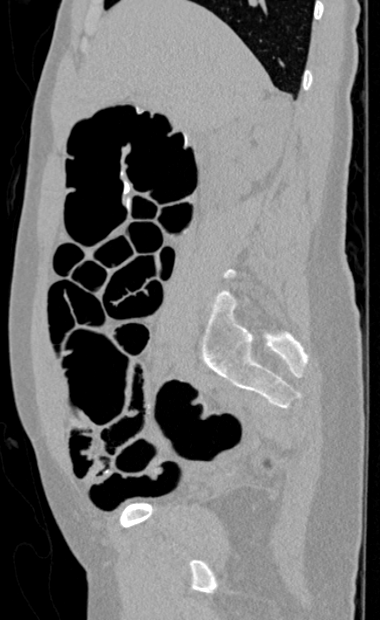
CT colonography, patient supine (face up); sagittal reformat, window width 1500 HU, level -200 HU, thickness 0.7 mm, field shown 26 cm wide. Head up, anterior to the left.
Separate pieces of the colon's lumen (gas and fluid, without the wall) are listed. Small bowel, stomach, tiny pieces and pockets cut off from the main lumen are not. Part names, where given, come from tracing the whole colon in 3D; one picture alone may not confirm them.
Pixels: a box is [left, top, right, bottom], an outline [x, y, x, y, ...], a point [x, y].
The plane lies 5 cm right of the midline. Colon lumen: 4 pieces.
| Part | Place | Width | Content |
| --- | --- | --- | --- |
| cecum | [63, 330, 127, 424] | 3.9 cm | no fluid |
| stretch from the transverse colon to the ascending colon | outline [125, 105, 132, 106, 137, 115, 146, 111, 150, 118, 155, 113, 164, 116, 171, 129, 167, 137, 181, 133, 182, 148, 190, 147, 192, 152, 195, 187, 185, 196, 165, 203, 153, 198, 151, 189, 136, 190, 126, 171, 129, 166, 125, 160, 132, 149, 127, 142, 120, 147, 118, 173, 118, 178, 129, 187, 126, 194, 120, 195, 125, 218, 104, 238, 84, 245, 72, 238, 65, 225, 66, 198, 76, 191, 74, 186, 66, 185, 66, 160, 75, 158, 67, 151, 68, 139, 81, 120, 101, 110] | 3.8 cm | under 5% fluid, contrast-tagged, about 880 HU, up to 5 mm deep, fluid at [122, 181, 129, 194] |
| sigmoid colon | outline [172, 380, 188, 384, 196, 391, 189, 404, 201, 406, 200, 420, 212, 415, 233, 416, 240, 426, 239, 440, 209, 460, 189, 459, 179, 454, 155, 417, 157, 395] | 2.8 cm | no fluid |
| ascending colon near the hepatic flexure | [158, 202, 191, 232] | 1.7 cm | gas only |